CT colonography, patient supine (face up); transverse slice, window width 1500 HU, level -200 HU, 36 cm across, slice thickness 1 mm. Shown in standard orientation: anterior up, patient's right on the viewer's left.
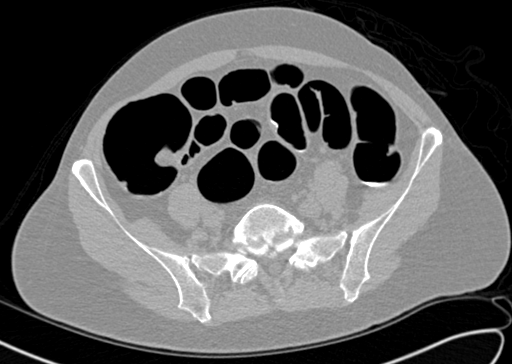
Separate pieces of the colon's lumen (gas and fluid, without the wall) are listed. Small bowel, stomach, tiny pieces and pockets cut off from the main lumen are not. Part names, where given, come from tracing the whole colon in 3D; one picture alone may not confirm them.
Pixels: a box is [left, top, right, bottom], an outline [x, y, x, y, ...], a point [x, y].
Height: about 4 cm below the top of the iliac crests. The open lumen of the colon shows in 5 places.
| Part | Side | Place | Width | Content |
| --- | --- | --- | --- | --- |
| cecum near the ascending colon | on the patient's right | [103, 94, 191, 194] | 4.0 cm | gas only |
| sigmoid colon | near the midline | [198, 148, 253, 202] | 3.4 cm | no fluid |
| sigmoid colon | near the midline | [258, 141, 295, 180] | 2.4 cm | filled with gas |
| sigmoid colon | near the midline | outline [280, 94, 291, 95, 297, 106, 305, 144, 303, 148, 295, 147, 278, 133, 279, 124, 272, 118, 271, 106, 273, 100] | 1.9 cm | gas, with bright residue at its wall |
| junction of the sigmoid and descending colon | on the patient's left | [351, 87, 399, 185] | 2.6 cm | a little fluid, tagged bright, near 700 HU, up to 4 mm deep, fluid at [363, 181, 385, 185] |